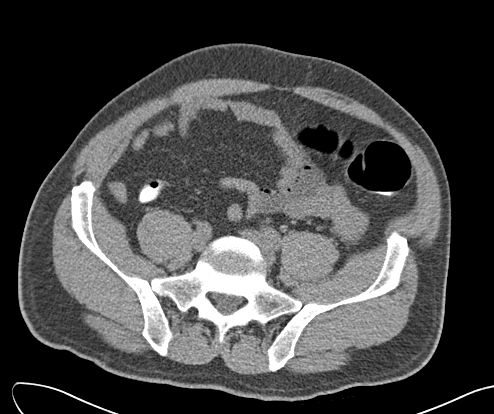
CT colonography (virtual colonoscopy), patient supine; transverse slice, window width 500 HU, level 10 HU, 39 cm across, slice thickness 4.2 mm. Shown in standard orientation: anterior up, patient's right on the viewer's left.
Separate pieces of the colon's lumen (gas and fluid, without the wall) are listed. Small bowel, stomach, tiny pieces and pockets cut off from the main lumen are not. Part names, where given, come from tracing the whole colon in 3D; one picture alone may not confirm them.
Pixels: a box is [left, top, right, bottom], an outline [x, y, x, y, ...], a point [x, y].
Height: about 5 cm below the iliac crests. Colon lumen: 3 pieces.
1. Sigmoid colon, on the patient's left: [308, 130, 332, 146]; 0.9 cm wide; no fluid.
2. Sigmoid colon, on the patient's left: [349, 156, 360, 180]; 0.9 cm wide; gas only.
3. Sigmoid colon, on the patient's left: [364, 142, 409, 195]; 3.3 cm wide; fluid fills about 5%, tagged (320 HU), up to 5 mm deep, fluid at [376, 190, 392, 195].